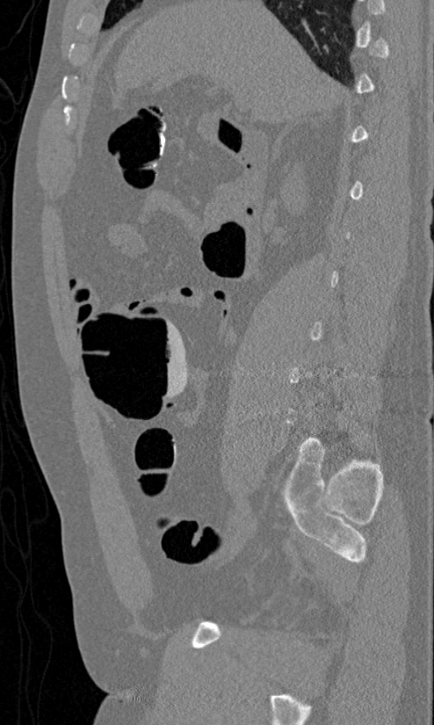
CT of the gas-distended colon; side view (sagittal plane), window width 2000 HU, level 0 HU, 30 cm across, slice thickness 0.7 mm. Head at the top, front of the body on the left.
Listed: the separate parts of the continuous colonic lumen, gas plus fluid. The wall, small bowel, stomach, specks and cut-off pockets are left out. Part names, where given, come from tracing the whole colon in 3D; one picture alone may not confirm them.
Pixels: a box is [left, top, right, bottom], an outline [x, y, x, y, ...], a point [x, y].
Patient supine (lying on the back): fluid settles along the posterior wall.
The plane lies 3 cm right of the midline. Colon lumen: 5 pieces.
1. Cecum: [82, 313, 189, 419]; 4.6 cm wide; about 15% fluid, tagged (360 HU), up to 18 mm deep, fluid at [165, 320, 184, 349] and [164, 356, 189, 396].
2. Transverse colon: outline [141, 109, 162, 119, 165, 125, 165, 142, 161, 156, 148, 160, 137, 168, 139, 171, 152, 171, 152, 182, 145, 187, 136, 187, 125, 179, 126, 169, 120, 164, 120, 151, 112, 153, 108, 142, 112, 133, 120, 126, 133, 118, 142, 118, 139, 114]; 3.0 cm wide; fluid fills about 5%, tagged (630 HU), up to 6 mm deep, fluid at [158, 119, 165, 154].
3. Sigmoid colon: [135, 428, 172, 469]; 2.4 cm wide; gas-filled; some tagged residue lies along the wall.
4. Sigmoid colon: [139, 474, 166, 494]; 1.4 cm wide; no fluid.
5. Sigmoid colon: [162, 521, 218, 563]; 2.0 cm wide; gas only.